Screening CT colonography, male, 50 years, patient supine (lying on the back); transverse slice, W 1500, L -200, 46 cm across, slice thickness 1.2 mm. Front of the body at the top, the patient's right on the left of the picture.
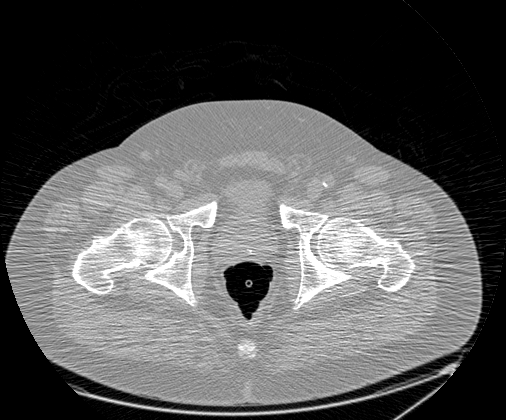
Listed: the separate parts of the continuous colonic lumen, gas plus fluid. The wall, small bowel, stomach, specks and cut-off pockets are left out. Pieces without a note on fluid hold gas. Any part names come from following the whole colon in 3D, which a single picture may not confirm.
Positions are pixels; a box gives two corners and an outline is an SVG path.
Level: about 16 cm below the top of the iliac crests. One piece of colon lumen.
1. Rectum, near the midline: outline M247 262L257 264L251 265L260 266L263 270L266 269L263 266H269L270 268L267 269L272 271V276L267 278L270 280L268 281L266 293L261 299L256 300L258 302L257 307L253 311L246 312L250 313L249 318L244 315L235 298L230 295L226 284L227 280L224 276L226 274L224 272L228 268Z; 3.4 cm wide; gas-filled; some tagged residue lies along the wall.